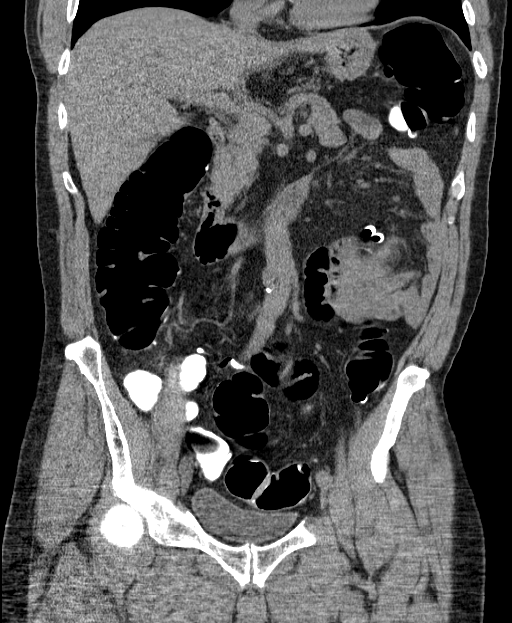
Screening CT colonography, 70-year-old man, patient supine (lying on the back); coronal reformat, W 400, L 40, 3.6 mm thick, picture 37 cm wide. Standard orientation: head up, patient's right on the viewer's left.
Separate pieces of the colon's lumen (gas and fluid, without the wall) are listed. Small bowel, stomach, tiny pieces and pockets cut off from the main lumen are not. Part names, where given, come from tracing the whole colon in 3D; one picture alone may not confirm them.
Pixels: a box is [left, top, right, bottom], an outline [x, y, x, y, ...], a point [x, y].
Colon lumen: 9 pieces.
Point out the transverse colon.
Left colic (splenic) flexure running into the transverse colon, on the patient's left, outline [412, 25, 433, 28, 459, 68, 459, 74, 448, 79, 451, 85, 462, 87, 460, 106, 451, 114, 431, 116, 425, 107, 406, 97, 410, 89, 422, 94, 423, 87, 406, 85, 397, 78, 395, 71, 402, 68, 391, 64, 394, 52, 388, 50, 383, 41, 388, 33], 3.5 cm wide, filled with gas; on the patient's left, [390, 105, 428, 129], 1.4 cm wide, about 40% fluid, tagged bright, near 1210 HU, fluid at [390, 108, 405, 129].
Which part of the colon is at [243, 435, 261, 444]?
Sigmoid colon, 0.5 cm wide, gas only.
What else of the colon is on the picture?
Ascending colon near the cecum, on the patient's right, outline [186, 128, 207, 137, 207, 164, 179, 194, 174, 225, 159, 223, 175, 228, 175, 239, 159, 233, 166, 249, 134, 251, 138, 262, 171, 257, 176, 269, 170, 284, 145, 285, 162, 293, 141, 296, 140, 304, 166, 303, 151, 340, 129, 346, 122, 339, 144, 325, 115, 331, 108, 322, 103, 300, 109, 288, 99, 290, 96, 277, 99, 268, 118, 265, 115, 260, 98, 264, 97, 257, 99, 250, 118, 249, 100, 246, 99, 234, 105, 228, 120, 231, 107, 223, 119, 218, 111, 212, 130, 210, 116, 206, 116, 195, 129, 199, 122, 186, 134, 184, 135, 172, 145, 175, 151, 157], 3.5 cm wide, almost all gas.
Sigmoid colon, near the midline, [213, 374, 267, 436], 2.5 cm wide, gas-filled, no fluid.
Sigmoid colon, near the midline, [226, 463, 263, 497], 1.9 cm wide, gas-filled, no fluid.
Sigmoid colon, near the midline, outline [298, 464, 302, 464, 307, 469, 304, 479, 308, 488, 305, 494, 293, 504, 271, 508, 258, 505, 257, 502, 264, 492, 272, 485, 273, 477, 273, 481, 278, 485, 281, 480, 281, 473], 1.9 cm wide, a trace of fluid.
Junction of the sigmoid and descending colon, on the patient's left, outline [374, 353, 389, 355, 390, 361, 388, 369, 386, 372, 380, 371, 378, 373, 376, 385, 373, 389, 365, 393, 363, 399, 354, 400, 352, 398, 353, 390, 351, 386, 353, 378, 348, 373, 347, 368, 350, 364, 359, 362, 374, 362, 383, 365, 385, 362, 384, 358, 381, 355], 1.8 cm wide, gas only.
Junction of the sigmoid and descending colon, on the patient's left, [364, 341, 384, 348], 0.5 cm wide, no fluid.